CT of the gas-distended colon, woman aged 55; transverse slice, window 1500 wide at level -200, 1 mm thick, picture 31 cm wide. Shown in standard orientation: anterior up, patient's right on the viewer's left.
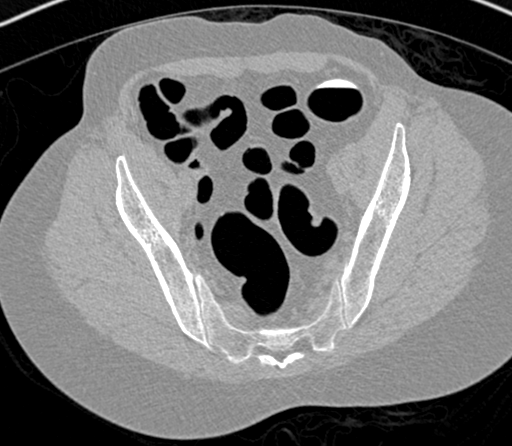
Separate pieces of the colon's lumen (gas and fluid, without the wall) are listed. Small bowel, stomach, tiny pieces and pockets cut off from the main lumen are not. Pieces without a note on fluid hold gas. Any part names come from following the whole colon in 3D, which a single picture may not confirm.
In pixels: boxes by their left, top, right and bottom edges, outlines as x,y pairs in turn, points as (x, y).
The fluid lies against the anterior wall of the bowel, so the patient is prone.
Level: about 8 cm below the top of the iliac crests. The open lumen of the colon shows in 3 places.
1. Rectosigmoid region, near the midline: outline (230,213,243,215,265,231,282,252,288,280,283,299,273,311,257,312,242,293,247,278,228,269,215,253,213,229,219,218); 3.1 cm wide.
2. Sigmoid colon, on the patient's left: outline (288,185,299,190,307,200,306,211,311,216,309,223,312,227,319,227,325,218,334,224,335,237,325,251,314,255,306,254,299,250,284,232,278,211,281,191); 1.8 cm wide.
3. Sigmoid colon, on the patient's left: (l=309, t=80, r=361, b=120); 2.5 cm wide; about 15% fluid, contrast-tagged, about 950 HU, up to 6 mm deep, fluid at (l=316, t=80, r=356, b=89).